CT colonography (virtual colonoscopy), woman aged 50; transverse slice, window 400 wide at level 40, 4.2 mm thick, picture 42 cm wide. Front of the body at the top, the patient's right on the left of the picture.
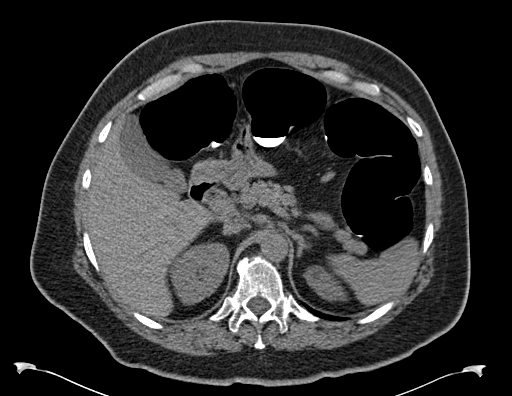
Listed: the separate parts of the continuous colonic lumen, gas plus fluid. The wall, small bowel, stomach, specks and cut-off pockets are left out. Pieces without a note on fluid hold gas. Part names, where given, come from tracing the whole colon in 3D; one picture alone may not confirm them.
Boxes give (left top right bottom), outlines (x y x y ...) and points (x y), in pixels.
Patient supine: fluid settles along the posterior wall.
The slice lies about 15 cm above the top of the iliac crests. Colon lumen: 3 pieces.
1. Transverse colon, on the patient's right: (141 75 234 157); 5.1 cm wide; a little fluid, tagged (500 HU), up to 7 mm deep, fluid at (211 139 220 146).
2. Transverse colon, near the midline: (243 69 325 146); 4.7 cm wide; fluid fills about 5%, tagged (1080 HU), up to 10 mm deep, fluid at (253 135 283 146).
3. Descending colon running into the splenic flexure, on the patient's left: outline (351 99 367 101 394 117 407 129 416 146 418 176 407 193 392 197 395 202 408 199 409 225 383 247 370 244 365 233 353 230 343 211 342 197 349 175 360 161 395 156 387 152 361 155 357 145 352 154 340 154 332 148 326 133 329 111); 4.1 cm wide.
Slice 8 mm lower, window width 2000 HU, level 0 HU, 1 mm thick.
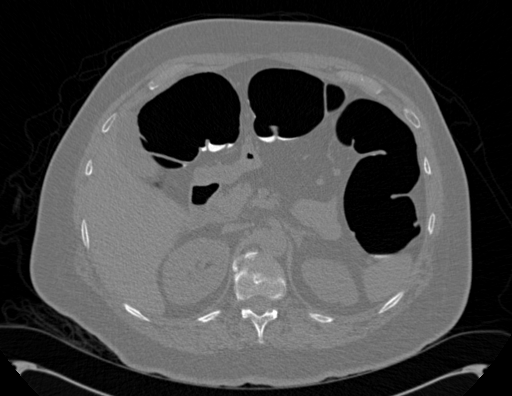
The open lumen of the colon shows in 5 places.
1. Transverse colon, on the patient's right: (138 72 239 160); 6.2 cm wide; a little fluid, tagged bright, near 860 HU, fluid at (200 139 233 151).
2. Transverse colon near the hepatic flexure, on the patient's right: (154 157 181 167); 0.6 cm wide.
3. Transverse colon, near the midline: (248 69 323 141); 5.5 cm wide; a little fluid, contrast-tagged, about 750 HU, up to 7 mm deep, fluid at (259 134 286 141).
4. Transverse colon, on the patient's left: (327 85 343 110); 1.4 cm wide.
5. Descending colon running into the splenic flexure, on the patient's left: (336 99 419 257); 4.6 cm wide.
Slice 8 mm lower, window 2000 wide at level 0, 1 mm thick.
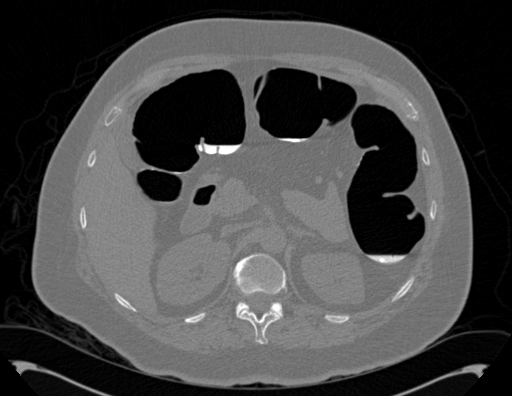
The open lumen of the colon shows in 4 places.
1. Transverse colon, on the patient's right: (133 70 245 171); 6.1 cm wide; fluid fills about 5%, tagged bright, near 1030 HU, up to 11 mm deep, fluid at (197 142 240 154).
2. Hepatic flexure, on the patient's right: (138 170 180 200); 2.3 cm wide.
3. Transverse colon, on the patient's left: (257 68 355 141); 5.3 cm wide.
4. Descending colon near the splenic flexure, on the patient's left: (347 105 424 262); 4.5 cm wide; under 5% fluid, tagged bright, near 650 HU, up to 8 mm deep, fluid at (368 253 404 262).